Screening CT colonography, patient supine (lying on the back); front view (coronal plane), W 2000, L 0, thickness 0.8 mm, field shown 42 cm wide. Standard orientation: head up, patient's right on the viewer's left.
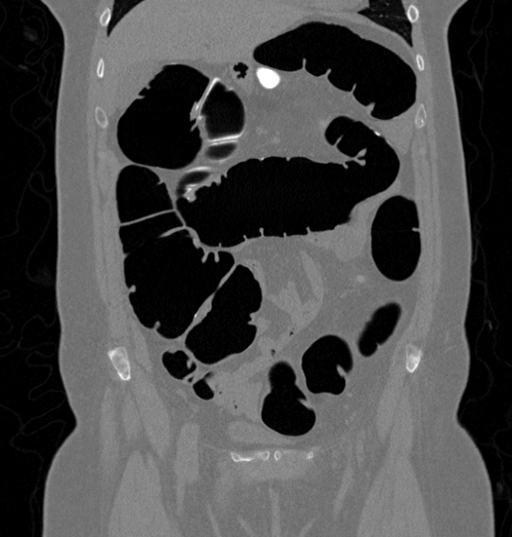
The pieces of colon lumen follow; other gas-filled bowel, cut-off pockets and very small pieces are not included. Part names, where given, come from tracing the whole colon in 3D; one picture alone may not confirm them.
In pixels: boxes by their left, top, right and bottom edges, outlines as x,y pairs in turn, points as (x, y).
12 separate pieces of colon lumen.
1. Ascending colon, on the patient's right: (l=117, t=166, r=171, b=221); 3.5 cm wide; no fluid.
2. Transverse colon near the right colic (hepatic) flexure, on the patient's right: (l=118, t=64, r=244, b=168); 5.7 cm wide; gas-filled; some tagged residue lies along the wall.
3. Stretch from the ascending colon to the cecum, on the patient's right: outline (169,212,174,212,181,225,167,229,158,238,186,230,185,236,193,246,202,249,202,263,210,252,216,263,219,251,228,252,233,259,190,323,175,337,158,331,158,320,150,327,144,325,134,311,129,295,136,286,128,287,126,283,124,261,129,253,124,251,119,233,123,226); 5.9 cm wide; filled with gas.
4. Transverse colon, across the midline: outline (338,117,382,137,398,161,391,183,357,202,347,220,331,229,308,225,305,234,284,231,282,236,265,235,260,226,260,235,243,234,243,241,231,246,205,244,187,225,178,199,193,202,196,191,213,182,218,186,221,176,250,159,299,157,346,170,346,162,364,166,366,160,358,158,366,147,350,156,337,146,342,133,332,144,327,139); 5.8 cm wide; gas, with bright residue at its wall.
5. Transverse colon, on the patient's right: (l=182, t=173, r=204, b=183); 0.6 cm wide; gas, with bright residue at its wall.
6. Cecum, on the patient's right: outline (238,265,248,269,260,289,259,306,248,314,250,320,246,323,255,326,254,336,243,350,204,363,187,346,187,335,212,309,216,291); 3.9 cm wide; gas-filled, no fluid.
7. Descending colon running into the left colic (splenic) flexure, on the patient's left: outline (312,22,343,26,396,55,414,75,413,102,397,115,378,118,372,115,374,101,364,104,354,95,355,82,349,91,330,81,330,67,315,75,307,70,305,57,301,67,292,70,264,64,254,57,256,48,262,44); 4.2 cm wide; gas-filled, no fluid.
8. Transverse colon, near the midline: (l=257, t=68, r=279, b=88); 1.5 cm wide; filled with fluid, contrast-tagged, about 1290 HU.
9. Sigmoid colon, on the patient's left: outline (276,364,290,367,294,374,293,383,304,397,298,398,297,401,314,414,312,426,302,434,289,435,278,432,267,425,262,418,265,399,273,387,270,373); 3.1 cm wide; filled with gas.
10. Sigmoid colon, on the patient's left: (l=302, t=335, r=351, b=394); 2.8 cm wide; gas only.
11. Junction of the sigmoid and descending colon, on the patient's left: outline (390,304,397,306,399,311,391,332,384,340,375,343,376,346,373,352,368,355,363,354,359,346,363,333,368,324,373,320,375,313,379,309); 1.8 cm wide; no fluid.
12. Descending colon, on the patient's left: (l=372, t=196, r=419, b=280); 3.9 cm wide; gas only.